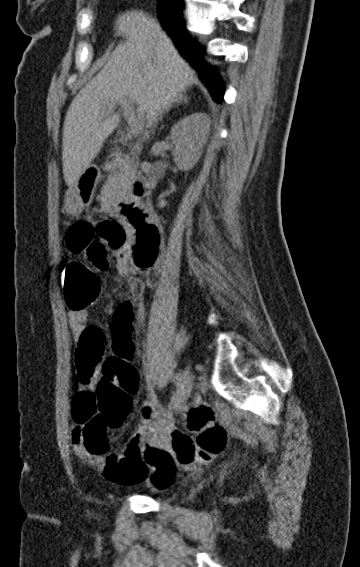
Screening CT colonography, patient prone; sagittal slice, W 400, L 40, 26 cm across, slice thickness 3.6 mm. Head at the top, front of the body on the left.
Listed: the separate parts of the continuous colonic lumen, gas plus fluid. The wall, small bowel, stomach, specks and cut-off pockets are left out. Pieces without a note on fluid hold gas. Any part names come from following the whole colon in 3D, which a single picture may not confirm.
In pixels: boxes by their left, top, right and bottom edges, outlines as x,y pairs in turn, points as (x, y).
The plane lies 5 cm right of the midline. Colon lumen: one piece.
| Part | Place | Width | Content |
| --- | --- | --- | --- |
| transverse colon | (l=65, t=264, r=99, b=308) | 2.4 cm | gas, with bright residue at its wall |